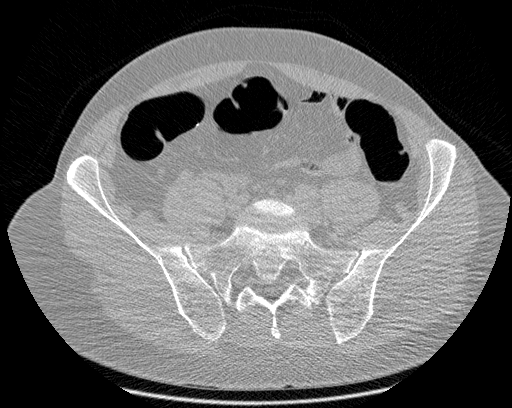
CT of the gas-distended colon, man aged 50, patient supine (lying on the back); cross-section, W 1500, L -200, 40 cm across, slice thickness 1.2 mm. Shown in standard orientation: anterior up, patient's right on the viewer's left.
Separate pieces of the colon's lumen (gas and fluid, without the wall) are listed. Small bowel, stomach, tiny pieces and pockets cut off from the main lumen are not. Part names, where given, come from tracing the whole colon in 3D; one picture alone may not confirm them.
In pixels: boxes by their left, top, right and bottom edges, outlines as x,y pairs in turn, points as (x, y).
Level: about 7 cm below the iliac crests. Colon lumen: 3 pieces.
| Part | Side | Place | Width | Content |
| --- | --- | --- | --- | --- |
| colon | on the patient's right | outline (181,92,192,94,201,101,201,119,170,140,166,140,156,127,153,130,162,143,160,152,143,160,130,156,121,141,121,132,130,112,144,101) | 3.0 cm | gas only |
| colon | near the midline | (l=214, t=77, r=281, b=133) | 2.8 cm | gas only |
| colon | on the patient's left | outline (355,100,366,100,379,105,392,118,397,140,402,147,397,152,400,155,406,153,408,159,398,179,379,180,372,173,360,144,361,135,353,131,346,120,346,109) | 2.8 cm | gas only |